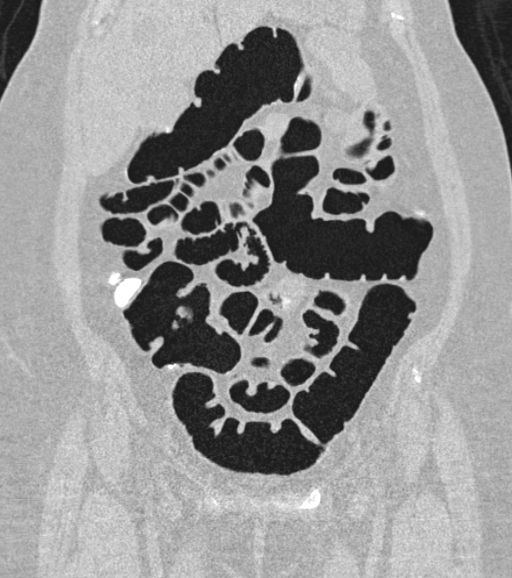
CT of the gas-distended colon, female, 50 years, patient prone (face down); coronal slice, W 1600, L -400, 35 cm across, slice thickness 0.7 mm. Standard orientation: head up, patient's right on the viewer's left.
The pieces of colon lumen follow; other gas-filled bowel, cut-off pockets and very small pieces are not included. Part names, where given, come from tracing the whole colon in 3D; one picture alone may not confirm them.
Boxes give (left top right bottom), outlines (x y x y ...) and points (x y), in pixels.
Colon lumen: 9 pieces.
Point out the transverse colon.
Across the midline, outline (261 27 270 28 274 38 277 29 286 31 298 50 301 66 292 84 291 99 284 101 278 97 261 104 241 122 225 146 197 164 185 170 179 165 177 173 171 176 156 178 148 173 144 180 133 182 128 169 141 144 149 137 172 133 191 104 201 107 202 98 195 93 200 74 219 74 221 69 216 62 223 51 231 44 243 50 245 37), 4.2 cm wide, filled with gas; on the patient's left, outline (308 156 315 158 317 172 295 194 311 198 312 220 363 220 370 234 378 217 387 212 396 213 402 220 430 224 430 239 411 278 404 273 388 278 383 272 377 279 367 279 365 273 359 278 341 279 331 277 328 271 314 278 289 269 286 260 275 260 267 237 253 220 272 204 274 163), 3.9 cm wide, gas only; on the patient's left, (282 117 320 153), 2.0 cm wide, gas-filled, no fluid; on the patient's left, (298 80 309 100), 0.6 cm wide, gas-filled, no fluid.
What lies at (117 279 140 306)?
Upper cecum or lowest ascending colon, 0.7 cm wide, fluid-filled, almost no gas, tagged (1240 HU).
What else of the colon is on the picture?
Ascending colon near the cecum, on the patient's right, (110 273 125 285), 0.6 cm wide, fluid-filled, almost no gas, tagged (610 HU).
Cecum, on the patient's right, outline (166 262 186 266 192 273 192 278 178 288 176 297 185 298 202 284 209 293 204 322 216 334 226 333 239 347 239 358 230 369 220 372 191 362 165 363 159 368 152 358 163 346 164 337 154 337 147 343 148 349 136 341 124 312 149 283 157 267), 3.3 cm wide, no fluid.
Sigmoid colon, across the midline, outline (187 373 208 377 214 396 204 402 204 407 219 405 223 409 221 417 213 419 207 427 213 429 214 438 227 419 238 421 238 435 248 422 267 423 275 434 283 421 291 420 307 441 322 448 315 461 289 473 266 473 234 470 211 460 195 447 193 435 174 407 175 388), 3.0 cm wide, filled with gas.
Sigmoid colon near the descending colon, on the patient's left, outline (385 284 401 288 413 302 414 310 407 314 409 321 402 335 391 345 356 410 342 422 342 429 321 442 296 417 296 395 308 393 323 372 337 376 330 365 343 347 360 349 349 340 349 335 359 320 368 292), 3.3 cm wide, filled with gas.